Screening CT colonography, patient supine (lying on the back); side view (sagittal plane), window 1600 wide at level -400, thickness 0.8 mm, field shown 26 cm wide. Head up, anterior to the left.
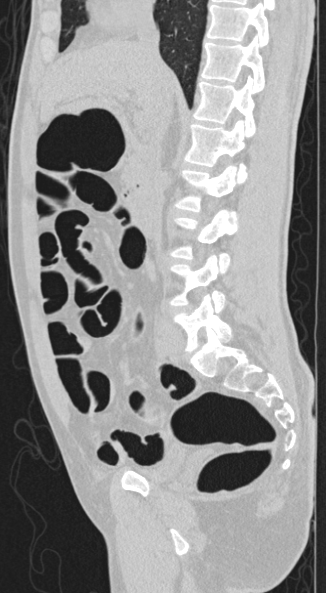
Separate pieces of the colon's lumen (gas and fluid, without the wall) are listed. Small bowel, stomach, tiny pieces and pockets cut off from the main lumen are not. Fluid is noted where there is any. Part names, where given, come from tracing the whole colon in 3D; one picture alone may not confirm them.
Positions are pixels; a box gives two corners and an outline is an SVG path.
The plane lies 2 cm right of the midline. Colon lumen: 4 pieces.
Transverse colon near the hepatic flexure at outline M37 172L63 185L67 190L66 197L64 199H59L40 193L36 186Z: 1.4 cm wide. Hepatic flexure at x1=37 y1=109 x2=124 y2=170: 4.4 cm wide. Rectum near the sigmoid colon at x1=171 y1=392 x2=274 y2=445: 3.7 cm wide. Rectum at x1=198 y1=451 x2=270 y2=492: 2.8 cm wide.